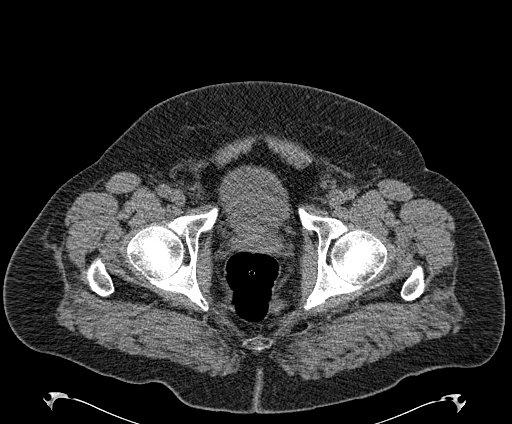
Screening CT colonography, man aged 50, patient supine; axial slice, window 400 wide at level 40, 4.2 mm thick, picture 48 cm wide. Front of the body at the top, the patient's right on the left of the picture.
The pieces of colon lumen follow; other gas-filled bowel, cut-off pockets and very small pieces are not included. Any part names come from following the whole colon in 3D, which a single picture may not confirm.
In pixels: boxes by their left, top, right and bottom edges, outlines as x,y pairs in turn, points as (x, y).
Level: about 16 cm below the top of the iliac crests. The open lumen of the colon shows in one place.
Rectum, near the midline, at (l=227, t=254, r=277, b=320): 3.8 cm wide, no fluid.